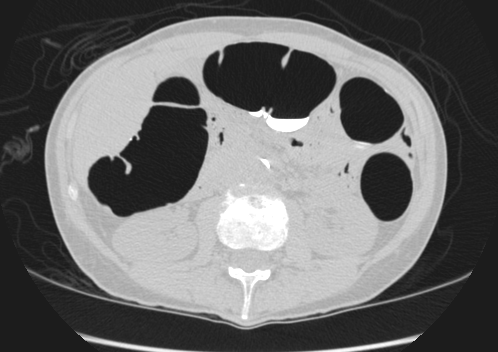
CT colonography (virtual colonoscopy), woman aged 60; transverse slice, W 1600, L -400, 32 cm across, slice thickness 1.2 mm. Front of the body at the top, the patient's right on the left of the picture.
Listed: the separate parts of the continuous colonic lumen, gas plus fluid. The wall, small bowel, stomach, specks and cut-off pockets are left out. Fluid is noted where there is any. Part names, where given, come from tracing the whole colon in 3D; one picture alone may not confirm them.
Pixels: a box is [left, top, right, bottom], an outline [x, y, x, y, ...], a point [x, y].
Patient supine: fluid settles along the back wall.
Level: about 7 cm above the iliac crests. 5 separate pieces of colon lumen.
| Part | Side | Place | Width | Content |
| --- | --- | --- | --- | --- |
| transverse colon running into the hepatic flexure | on the patient's right | outline [154, 106, 204, 111, 205, 125, 201, 126, 207, 140, 203, 159, 194, 182, 177, 200, 118, 215, 91, 190, 89, 173, 105, 157, 110, 161, 117, 157, 125, 166, 124, 173, 131, 172, 132, 164, 120, 153, 134, 137, 140, 139, 138, 133] | 4.4 cm | gas |
| transverse colon near the hepatic flexure | on the patient's right | [153, 78, 198, 104] | 1.6 cm | gas |
| transverse colon | near the midline | [203, 42, 335, 131] | 4.1 cm | 10% of it is fluid, contrast-tagged, about 1430 HU, fluid at [241, 106, 308, 131] |
| transverse colon near the left colic (splenic) flexure | on the patient's left | [340, 78, 402, 142] | 3.5 cm | gas |
| descending colon near the left colic (splenic) flexure | on the patient's left | [361, 153, 411, 220] | 3.2 cm | gas |
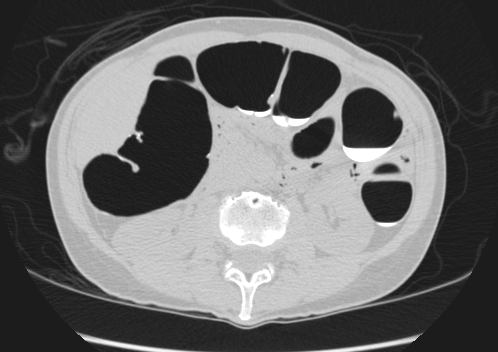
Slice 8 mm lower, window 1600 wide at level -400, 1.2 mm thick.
6 separate pieces of colon lumen.
| Part | Side | Place | Width | Content |
| --- | --- | --- | --- | --- |
| transverse colon running into the hepatic flexure | on the patient's right | outline [178, 56, 188, 61, 193, 75, 191, 80, 178, 80, 205, 99, 211, 139, 204, 172, 185, 197, 160, 207, 131, 215, 100, 209, 85, 188, 84, 170, 96, 157, 110, 155, 129, 164, 132, 172, 139, 171, 136, 162, 118, 151, 133, 135, 139, 143, 143, 142, 144, 133, 136, 125, 150, 85, 155, 80, 174, 79, 155, 74, 155, 70, 164, 60] | 4.4 cm | gas |
| transverse colon | near the midline | [197, 42, 287, 116] | 4.2 cm | under 5% fluid, contrast-tagged, about 990 HU, fluid at [238, 106, 270, 116] |
| transverse colon | on the patient's left | outline [294, 51, 331, 62, 340, 77, 332, 94, 305, 122, 282, 125, 272, 115, 280, 100] | 3.2 cm | about 10% fluid, tagged (1050 HU), up to 8 mm deep, fluid at [272, 113, 307, 125] |
| transverse colon | on the patient's left | [342, 88, 401, 161] | 3.5 cm | 15% of it is fluid, tagged (1500 HU), up to 11 mm deep, fluid at [344, 145, 389, 161] |
| descending colon | on the patient's left | [362, 182, 411, 226] | 2.6 cm | fluid fills about 5%, tagged (560 HU), up to 4 mm deep, fluid at [379, 221, 396, 226] |
| descending colon near the left colic (splenic) flexure | on the patient's left | [376, 164, 397, 172] | 0.5 cm | gas |
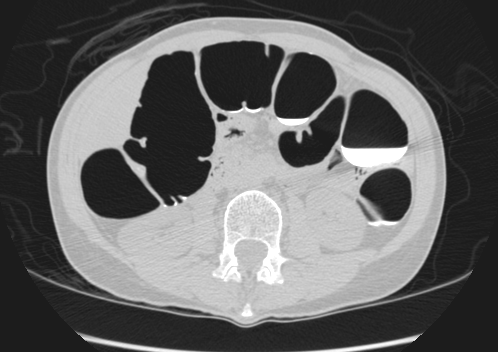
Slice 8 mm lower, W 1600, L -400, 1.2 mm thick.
The open lumen of the colon shows in 6 places.
| Part | Side | Place | Width | Content |
| --- | --- | --- | --- | --- |
| hepatic flexure running into the ascending colon | on the patient's right | [81, 149, 158, 217] | 3.5 cm | gas |
| transverse colon running into the hepatic flexure | on the patient's right | outline [179, 51, 192, 54, 193, 75, 210, 111, 214, 140, 211, 152, 196, 158, 210, 164, 203, 183, 188, 195, 178, 194, 179, 202, 170, 195, 173, 203, 167, 204, 149, 182, 147, 167, 134, 160, 124, 145, 132, 140, 146, 147, 147, 137, 133, 136, 131, 126, 136, 109, 142, 106, 140, 99, 148, 73, 157, 58] | 4.4 cm | gas |
| transverse colon | near the midline | [201, 41, 283, 113] | 4.5 cm | a little fluid, tagged bright, near 400 HU, up to 4 mm deep, fluid at [234, 107, 255, 112] |
| transverse colon | on the patient's left | [275, 53, 335, 124] | 3.2 cm | fluid fills about 5%, tagged (1490 HU), up to 5 mm deep, fluid at [278, 117, 307, 124] |
| transverse colon | on the patient's left | [342, 90, 406, 166] | 3.8 cm | about 25% fluid, tagged bright, near 1750 HU, up to 14 mm deep, fluid at [343, 145, 405, 166] |
| descending colon | on the patient's left | [360, 169, 410, 224] | 2.6 cm | fluid fills about 5%, tagged bright, near 530 HU, up to 4 mm deep, fluid at [376, 219, 396, 224] |